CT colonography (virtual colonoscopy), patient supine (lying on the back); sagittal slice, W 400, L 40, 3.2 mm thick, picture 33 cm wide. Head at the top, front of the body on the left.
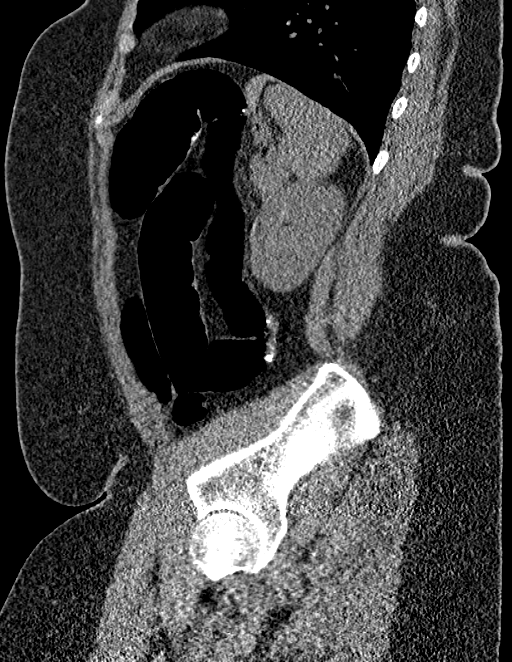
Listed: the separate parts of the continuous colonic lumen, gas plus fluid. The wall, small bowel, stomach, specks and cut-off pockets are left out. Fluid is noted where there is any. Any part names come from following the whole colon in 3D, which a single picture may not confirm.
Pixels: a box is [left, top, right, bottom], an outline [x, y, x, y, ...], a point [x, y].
The plane lies 6 cm left of the midline. 2 separate pieces of colon lumen.
1. Colonic loop: outline [192, 72, 222, 75, 242, 98, 237, 115, 243, 120, 229, 154, 223, 158, 226, 169, 222, 174, 211, 171, 207, 161, 214, 154, 214, 133, 210, 127, 221, 118, 218, 113, 205, 120, 202, 109, 195, 106, 198, 126, 188, 134, 182, 159, 154, 188, 153, 196, 140, 213, 121, 214, 111, 192, 118, 137, 134, 121, 137, 109, 150, 93, 169, 80]; 4.0 cm wide.
2. Colonic loop: outline [178, 175, 198, 177, 211, 192, 209, 209, 198, 234, 194, 239, 185, 239, 190, 247, 189, 287, 196, 294, 195, 317, 203, 327, 205, 339, 203, 352, 209, 354, 216, 342, 252, 343, 258, 338, 254, 333, 232, 332, 226, 305, 210, 278, 214, 258, 210, 235, 226, 198, 238, 215, 238, 282, 257, 306, 272, 317, 266, 337, 274, 342, 264, 367, 242, 385, 227, 390, 179, 390, 162, 356, 148, 312, 140, 267, 142, 230, 150, 207]; 3.3 cm wide; almost all gas.